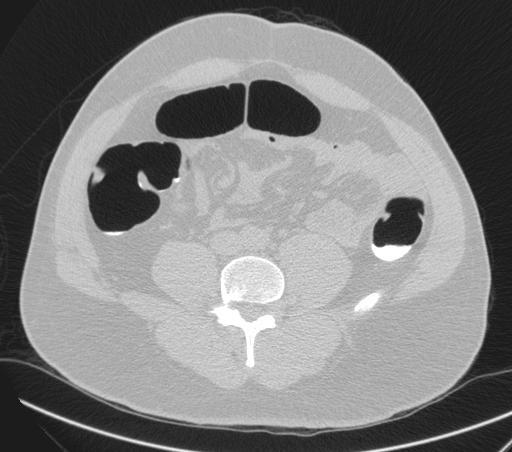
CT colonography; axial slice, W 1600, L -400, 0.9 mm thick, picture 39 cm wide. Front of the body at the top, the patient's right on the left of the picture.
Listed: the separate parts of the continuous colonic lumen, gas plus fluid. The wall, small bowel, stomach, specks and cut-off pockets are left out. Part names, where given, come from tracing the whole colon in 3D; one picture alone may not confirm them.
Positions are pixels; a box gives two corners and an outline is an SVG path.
The fluid lies against the back wall of the bowel, so the patient is supine (lying on the back).
Level: at the top of the iliac crests. Colon lumen: 4 pieces.
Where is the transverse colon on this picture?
On the patient's right, x1=156 y1=84 x2=244 y2=137, 3.5 cm wide, gas only; near the midline, x1=248 y1=81 x2=319 y2=135, 3.7 cm wide, filled with gas.
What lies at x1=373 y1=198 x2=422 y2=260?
Descending colon near the sigmoid colon, 2.8 cm wide, fluid fills about 25%, tagged bright, near 820 HU, up to 15 mm deep, fluid at x1=373 y1=242 x2=410 y2=260.
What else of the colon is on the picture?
Cecum near the ascending colon, on the patient's right, x1=88 y1=143 x2=179 y2=235, 4.2 cm wide, a little fluid, tagged bright, near 290 HU, up to 5 mm deep, fluid at x1=105 y1=230 x2=123 y2=235.
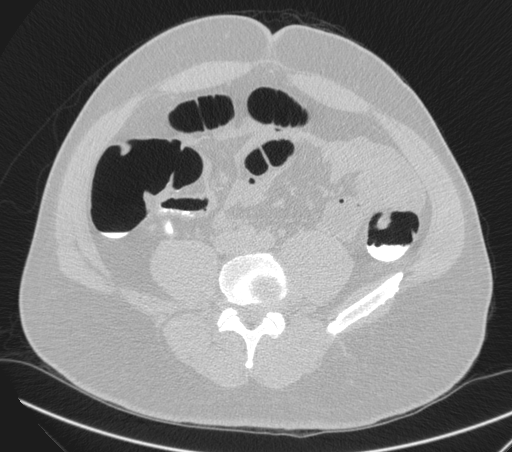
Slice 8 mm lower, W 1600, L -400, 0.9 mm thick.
The open lumen of the colon shows in 6 places.
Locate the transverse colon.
On the patient's right, x1=169 y1=96 x2=233 y2=131, 2.1 cm wide, gas-filled, no fluid; near the midline, x1=248 y1=88 x2=306 y2=125, 2.5 cm wide, filled with gas.
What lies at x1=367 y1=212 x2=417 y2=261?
Descending colon near the sigmoid colon, 2.5 cm wide, fluid fills about 35%, tagged (800 HU), up to 18 mm deep, fluid at x1=367 y1=239 x2=408 y2=261.
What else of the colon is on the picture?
Cecum near the ascending colon, on the patient's right, outline M152 139L169 143L176 140L181 152L185 148L194 151L201 162L199 175L177 188L172 171L156 193L143 190L144 216L126 234H102L91 211L99 161L110 147L117 146L119 155L124 156L132 148L130 141Z, 4.0 cm wide, under 5% fluid, contrast-tagged, about 600 HU, up to 5 mm deep, fluid at x1=102 y1=231 x2=127 y2=237.
Sigmoid colon, near the midline, x1=246 y1=150 x2=266 y2=174, 1.4 cm wide, no fluid.
Sigmoid colon, near the midline, x1=263 y1=140 x2=292 y2=165, 1.6 cm wide, gas only.
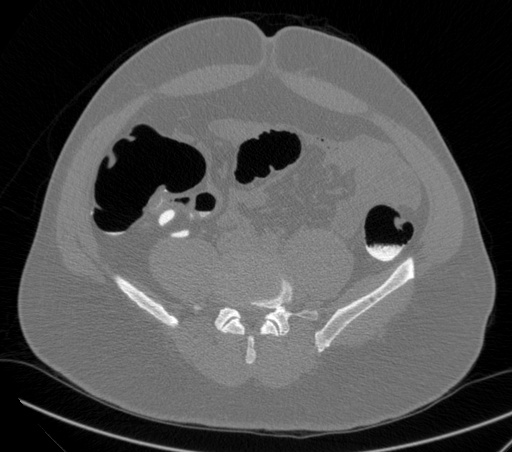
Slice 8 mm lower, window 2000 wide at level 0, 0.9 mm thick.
3 separate pieces of colon lumen.
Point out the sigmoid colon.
Near the midline, outline M272 130L288 132L296 136L299 141L297 157L277 169L270 163L269 171L264 176L254 175L247 182L239 181L235 172L238 168L241 145L252 139L258 140L264 132L269 134Z, 2.6 cm wide, gas-filled, no fluid.
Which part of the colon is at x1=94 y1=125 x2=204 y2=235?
Cecum near the ascending colon, 4.0 cm wide, under 5% fluid, contrast-tagged, about 370 HU, up to 4 mm deep, fluid at x1=107 y1=231 x2=120 y2=235.
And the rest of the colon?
Sigmoid-descending junction, on the patient's left, x1=365 y1=206 x2=412 y2=260, 2.6 cm wide, 30% of it is fluid, contrast-tagged, about 790 HU, up to 15 mm deep, fluid at x1=367 y1=241 x2=403 y2=260.